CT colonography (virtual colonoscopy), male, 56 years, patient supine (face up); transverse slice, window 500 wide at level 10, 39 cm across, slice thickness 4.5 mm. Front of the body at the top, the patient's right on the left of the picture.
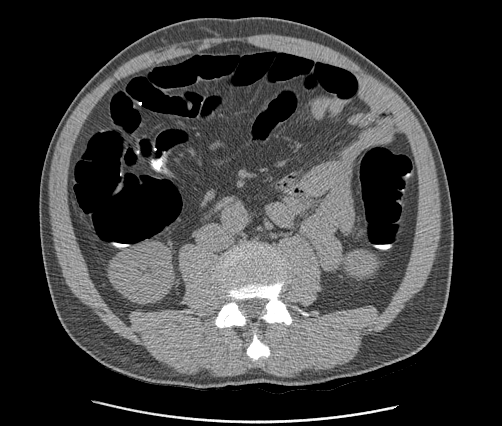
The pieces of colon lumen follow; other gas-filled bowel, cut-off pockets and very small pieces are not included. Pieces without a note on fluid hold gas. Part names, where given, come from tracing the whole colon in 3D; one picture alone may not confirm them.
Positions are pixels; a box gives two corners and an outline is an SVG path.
Height: about 3 cm above the iliac crests. The open lumen of the colon shows in 3 places.
Ascending colon, on the patient's right, at x1=75 y1=133 x2=120 y2=211: 2.7 cm wide. Ascending colon, on the patient's right, at outline M129 174L135 177L138 187L147 181L143 178L145 176L169 182L180 197V209L172 220L165 221L160 230L149 236L122 242L117 240L119 236L116 233L108 232L105 239L96 230L93 217L126 187Z: 4.0 cm wide, gas, with bright residue at its wall. Descending colon, on the patient's left, at outline M375 149L386 150L395 157H406L410 162V168L396 176V180L403 184L401 188L398 184L393 189L394 193L399 194L389 201L399 206L397 219L379 224L395 226V230L390 241L381 243L373 241L370 236V226L376 223L367 218V202L363 197L364 184L361 179L363 160Z: 2.9 cm wide, gas-filled; some tagged residue lies along the wall.